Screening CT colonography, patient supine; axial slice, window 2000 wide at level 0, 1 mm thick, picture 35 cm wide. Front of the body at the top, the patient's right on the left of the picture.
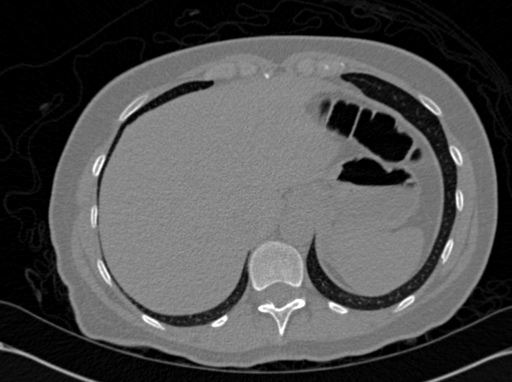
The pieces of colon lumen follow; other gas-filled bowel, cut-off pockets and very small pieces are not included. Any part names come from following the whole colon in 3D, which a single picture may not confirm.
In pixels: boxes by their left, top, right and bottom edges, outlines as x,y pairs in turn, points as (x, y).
The slice lies about 17 cm above the iliac crests. The open lumen of the colon shows in 2 places.
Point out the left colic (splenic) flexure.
On the patient's left, outline (363,110,370,112,369,119,371,121,377,113,388,115,394,120,393,128,396,132,410,138,411,143,401,159,385,159,360,142,354,135), 2.2 cm wide, gas only.
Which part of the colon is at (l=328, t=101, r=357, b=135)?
Transverse colon near the left colic (splenic) flexure, 1.6 cm wide, gas-filled, no fluid.
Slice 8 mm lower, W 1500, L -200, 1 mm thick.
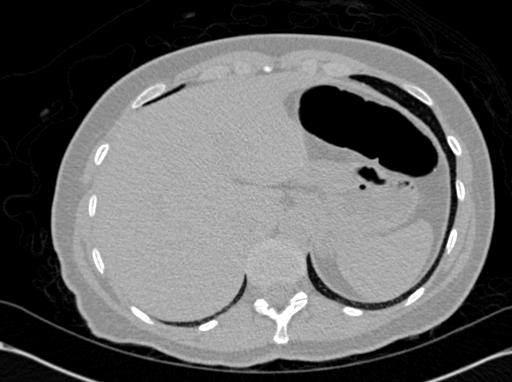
The open lumen of the colon shows in one place.
1. Left colic (splenic) flexure running into the transverse colon, on the patient's left: outline (320,86,335,87,364,102,398,112,430,141,436,152,435,165,425,174,411,175,384,166,378,156,368,157,307,130,300,118,301,98); 3.6 cm wide; gas-filled, no fluid.
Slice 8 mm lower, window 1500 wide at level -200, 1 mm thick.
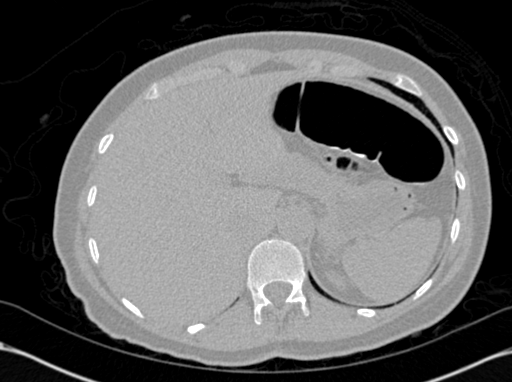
One piece of colon lumen.
1. Left colic (splenic) flexure running into the transverse colon, on the patient's left: outline (306,82,331,83,360,91,418,120,440,144,443,157,437,174,429,180,402,180,388,173,379,161,381,150,371,159,349,146,342,148,314,140,300,128,298,107,293,130,278,124,274,111,280,93,299,83,300,101); 4.1 cm wide; gas-filled; some tagged residue lies along the wall.